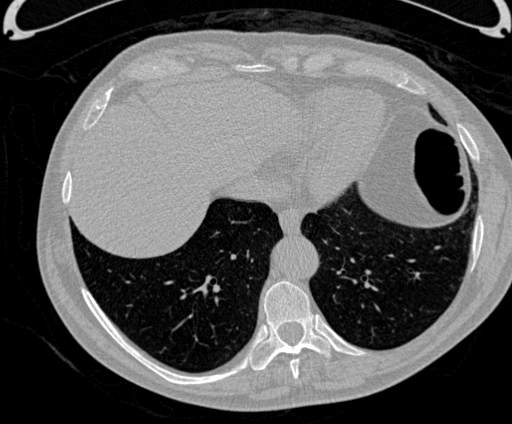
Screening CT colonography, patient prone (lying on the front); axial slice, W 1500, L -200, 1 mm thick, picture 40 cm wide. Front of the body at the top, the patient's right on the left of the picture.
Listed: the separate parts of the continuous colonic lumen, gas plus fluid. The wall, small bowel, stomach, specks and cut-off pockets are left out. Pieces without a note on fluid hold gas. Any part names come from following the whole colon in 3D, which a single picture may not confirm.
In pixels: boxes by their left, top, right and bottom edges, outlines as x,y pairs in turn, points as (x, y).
The slice lies about 22 cm above the iliac crests. One piece of colon lumen.
| Part | Side | Place | Width |
| --- | --- | --- | --- |
| left colic (splenic) flexure | on the patient's left | (l=415, t=129, r=463, b=214) | 3.4 cm |